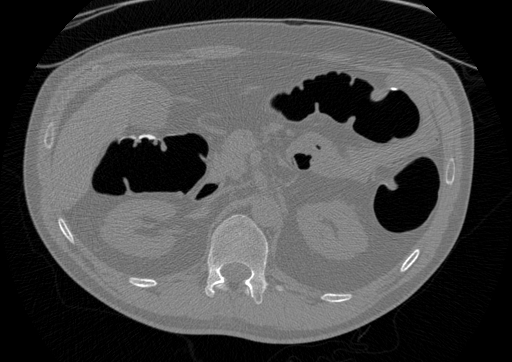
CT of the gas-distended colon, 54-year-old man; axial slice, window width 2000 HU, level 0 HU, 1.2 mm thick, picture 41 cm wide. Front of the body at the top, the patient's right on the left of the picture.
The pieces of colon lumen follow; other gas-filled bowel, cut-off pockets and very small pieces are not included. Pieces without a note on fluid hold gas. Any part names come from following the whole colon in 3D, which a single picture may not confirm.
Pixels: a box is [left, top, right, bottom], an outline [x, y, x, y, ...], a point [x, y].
The fluid lies against the front wall of the bowel, so the patient is prone (face down).
The slice lies about 13 cm above the top of the iliac crests. Colon lumen: 3 pieces.
1. Hepatic flexure running into the ascending colon, on the patient's right: [92, 134, 207, 194]; 3.6 cm wide; under 5% fluid, tagged (480 HU), up to 8 mm deep, fluid at [128, 134, 156, 143].
2. Transverse colon, on the patient's left: outline [332, 72, 349, 76, 350, 86, 355, 79, 366, 82, 372, 87, 368, 97, 371, 102, 383, 100, 391, 91, 403, 92, 418, 113, 414, 131, 402, 137, 393, 135, 385, 142, 375, 141, 354, 129, 355, 115, 338, 121, 320, 111, 317, 101, 313, 103, 313, 111, 299, 120, 288, 118, 273, 105, 278, 95, 290, 95, 296, 87, 302, 91, 304, 81]; 3.3 cm wide.
3. Descending colon, on the patient's left: [374, 158, 438, 231]; 3.4 cm wide.